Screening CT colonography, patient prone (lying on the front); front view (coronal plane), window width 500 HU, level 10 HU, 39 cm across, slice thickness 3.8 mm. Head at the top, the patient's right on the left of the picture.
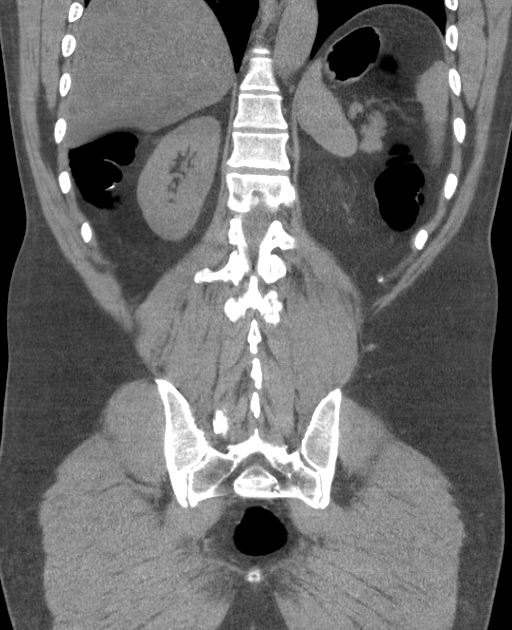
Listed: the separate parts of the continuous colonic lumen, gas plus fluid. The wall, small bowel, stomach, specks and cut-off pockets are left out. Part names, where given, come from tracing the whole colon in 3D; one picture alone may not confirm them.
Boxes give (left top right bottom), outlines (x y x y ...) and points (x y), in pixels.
The open lumen of the colon shows in 3 places.
Loop of colon, on the patient's right, at outline (120 135 132 140 133 154 126 163 119 163 116 159 104 155 100 157 102 163 111 165 120 175 117 181 111 179 109 185 101 189 105 195 100 201 93 200 87 196 78 182 72 166 71 153): 2.4 cm wide, no fluid. Loop of colon, near the midline, at (237 512 281 551): 2.8 cm wide, gas-filled, no fluid. Loop of colon, on the patient's left, at (376 166 420 227): 2.7 cm wide, gas-filled, no fluid.